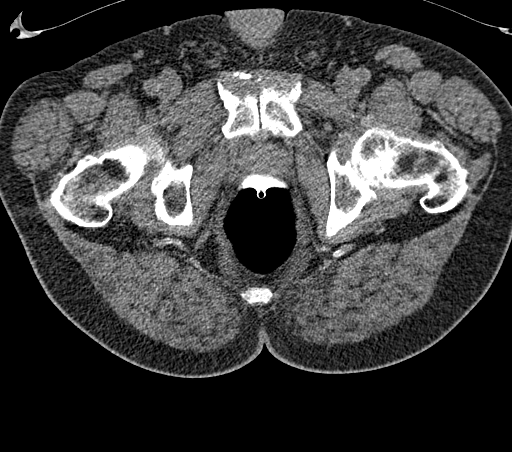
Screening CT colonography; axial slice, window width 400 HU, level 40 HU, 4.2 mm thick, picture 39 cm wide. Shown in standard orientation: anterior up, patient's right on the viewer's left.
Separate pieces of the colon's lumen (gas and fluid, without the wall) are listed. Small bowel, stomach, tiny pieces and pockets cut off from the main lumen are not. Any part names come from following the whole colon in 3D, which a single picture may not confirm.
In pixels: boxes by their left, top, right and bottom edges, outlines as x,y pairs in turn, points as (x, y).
The fluid lies against the anterior wall of the bowel, so the patient is prone.
The slice lies about 17 cm below the iliac crests. One piece of colon lumen.
1. Colon, near the midline: (l=226, t=175, r=293, b=269); 4.5 cm wide; about 10% fluid, tagged bright, near 660 HU, up to 13 mm deep, fluid at (l=242, t=175, r=257, b=191) and (l=265, t=177, r=286, b=190).